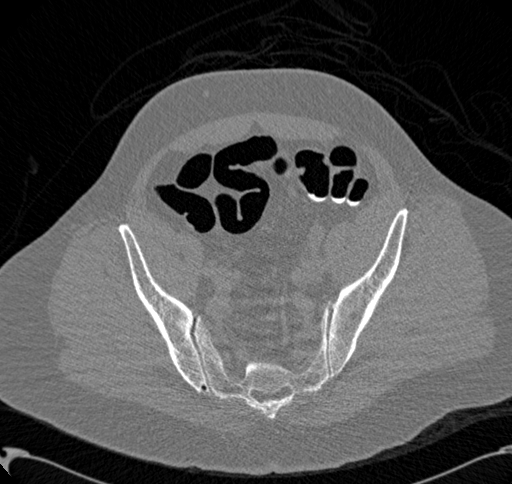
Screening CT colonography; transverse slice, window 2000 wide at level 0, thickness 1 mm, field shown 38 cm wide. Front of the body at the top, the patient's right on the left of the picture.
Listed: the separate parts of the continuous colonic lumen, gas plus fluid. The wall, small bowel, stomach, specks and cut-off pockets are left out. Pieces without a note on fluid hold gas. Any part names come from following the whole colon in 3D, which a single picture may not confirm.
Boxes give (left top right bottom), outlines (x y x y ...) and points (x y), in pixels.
Position: supine (face up), as the fluid layers on the back side.
The slice lies about 9 cm below the top of the iliac crests. 3 separate pieces of colon lumen.
| Part | Side | Place | Width | Content |
| --- | --- | --- | --- | --- |
| colonic loop | near the midline | (275 159 285 173) | 0.8 cm | gas |
| colonic loop | on the patient's left | outline (306 150 322 154 321 161 328 170 328 195 332 194 334 176 342 171 352 171 344 193 348 198 358 179 366 181 367 186 357 205 352 206 346 202 337 203 330 199 315 201 308 196 308 190 300 177 304 174 306 167 297 166 295 158 299 152) | 1.8 cm | 15% of it is fluid, tagged bright, near 870 HU, fluid at (308 191 359 206) |
| colonic loop | on the patient's left | (330 147 355 165) | 1.4 cm | gas |
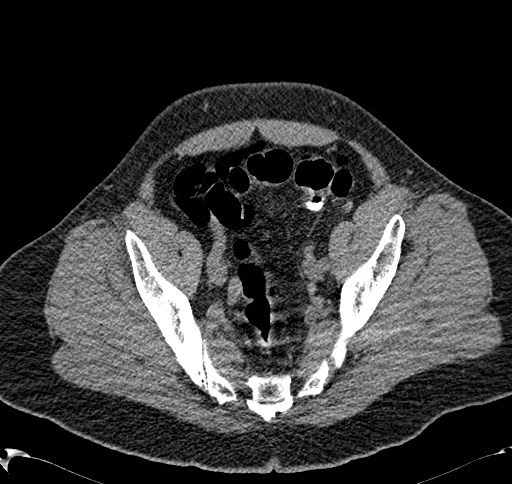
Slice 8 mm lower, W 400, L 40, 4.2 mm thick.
The open lumen of the colon shows in 5 places.
| Part | Side | Place | Width |
| --- | --- | --- | --- |
| colonic loop | near the midline | (231 169 247 189) | 1.1 cm |
| colonic loop | near the midline | outline (248 266 251 266 252 268 254 267 259 272 262 280 262 294 268 309 267 323 264 327 252 322 248 315 249 307 257 301 257 298 253 293 245 292 243 278 240 274 240 270 243 267) | 1.4 cm |
| colonic loop | near the midline | (248 150 291 181) | 2.0 cm |
| colonic loop | on the patient's left | (296 161 331 188) | 1.8 cm |
| colonic loop | on the patient's left | (332 172 350 193) | 1.2 cm |
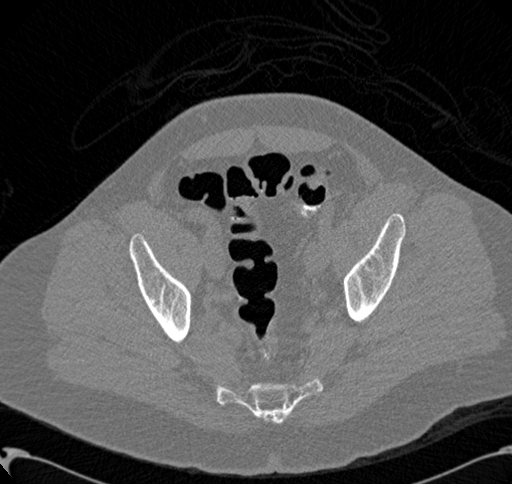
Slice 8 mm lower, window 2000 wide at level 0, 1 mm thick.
6 separate pieces of colon lumen.
| Part | Side | Place | Width | Content |
| --- | --- | --- | --- | --- |
| colonic loop | near the midline | (227 167 257 196) | 1.5 cm | gas |
| colonic loop | near the midline | outline (233 240 262 241 271 249 271 253 266 254 263 261 266 264 275 264 276 279 273 288 267 290 263 297 273 303 273 313 262 335 258 334 252 321 244 319 239 313 239 309 249 300 239 293 233 275 236 268 251 270 255 263 250 257 238 260 232 258 229 244) | 2.2 cm | gas, with bright residue at its wall |
| colonic loop | near the midline | (231 224 251 232) | 0.6 cm | gas |
| colonic loop | near the midline | outline (272 153 284 156 288 161 289 167 281 176 280 181 275 185 274 195 267 195 267 181 263 179 260 182 260 187 260 180 255 176 249 165 249 161 254 157) | 2.0 cm | gas |
| colonic loop | on the patient's left | outline (304 183 312 191 314 191 320 186 324 188 324 196 320 202 320 206 313 211 308 211 305 214 303 213 302 207 303 198 302 195 299 194 299 188) | 1.4 cm | fluid fills about 30%, tagged (580 HU), up to 11 mm deep, fluid at (302 200 320 214) |
| colonic loop | on the patient's left | (301 165 313 175) | 0.6 cm | gas |